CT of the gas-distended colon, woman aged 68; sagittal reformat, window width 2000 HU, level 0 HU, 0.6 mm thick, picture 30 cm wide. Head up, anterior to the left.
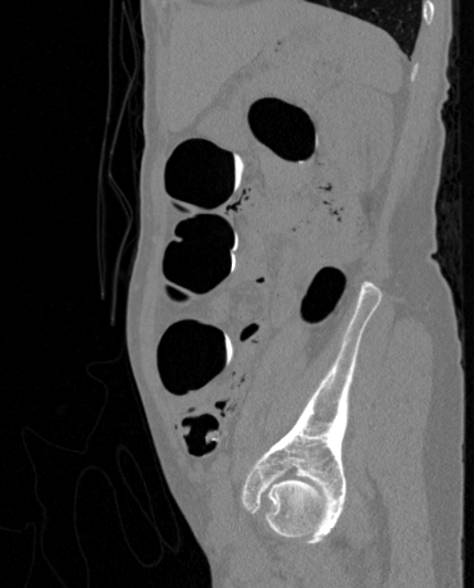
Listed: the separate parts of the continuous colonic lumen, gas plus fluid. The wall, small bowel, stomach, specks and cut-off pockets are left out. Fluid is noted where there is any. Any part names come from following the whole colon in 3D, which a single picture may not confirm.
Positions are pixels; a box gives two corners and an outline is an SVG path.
Patient supine (lying on the back): fluid settles along the back wall.
The plane lies 7 cm left of the midline. Colon lumen: 7 pieces.
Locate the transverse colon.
x1=158 y1=320 x2=231 y2=394, 4.0 cm wide, fluid fills about 5%, tagged (960 HU), up to 5 mm deep, fluid at x1=224 y1=334 x2=231 y2=365; x1=163 y1=214 x2=238 y2=292, 3.5 cm wide, 5% of it is fluid, contrast-tagged, about 770 HU, up to 6 mm deep, fluid at x1=229 y1=233 x2=238 y2=269; x1=165 y1=138 x2=242 y2=208, 3.9 cm wide, fluid fills about 5%, contrast-tagged, about 990 HU, up to 7 mm deep, fluid at x1=232 y1=154 x2=242 y2=189; x1=167 y1=287 x2=186 y2=300, 0.5 cm wide; x1=249 y1=99 x2=318 y2=160, 3.1 cm wide, a little fluid, up to 3 mm deep, fluid at x1=314 y1=129 x2=318 y2=148.
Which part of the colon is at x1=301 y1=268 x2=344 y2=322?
Sigmoid-descending junction, 1.9 cm wide.
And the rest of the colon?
Sigmoid colon, outline M206 414L211 415L217 421V427L207 430L203 437L204 442L206 445L211 442H215V445L212 449L201 455L191 454L185 437L189 435L191 425L183 424V420L187 418H198L199 416Z, 1.1 cm wide.